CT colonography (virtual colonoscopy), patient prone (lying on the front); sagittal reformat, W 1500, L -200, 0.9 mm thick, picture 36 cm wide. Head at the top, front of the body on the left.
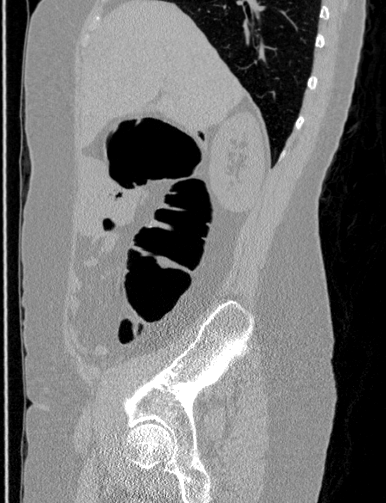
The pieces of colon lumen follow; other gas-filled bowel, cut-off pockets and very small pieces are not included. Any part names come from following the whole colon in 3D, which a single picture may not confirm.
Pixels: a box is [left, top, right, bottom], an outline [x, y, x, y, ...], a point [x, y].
The plane lies 7 cm right of the midline. 3 separate pieces of colon lumen.
Colon at [107, 118, 200, 187]: 5.4 cm wide, filled with gas. Colon at outline [130, 249, 140, 256, 153, 257, 163, 269, 178, 269, 189, 276, 187, 288, 179, 295, 172, 308, 157, 320, 147, 321, 128, 300, 125, 282, 126, 272, 130, 270, 127, 267]: 4.7 cm wide, gas-filled, no fluid. Colon at outline [189, 179, 204, 183, 211, 209, 210, 219, 205, 223, 208, 228, 206, 234, 200, 237, 204, 241, 202, 253, 193, 269, 165, 255, 153, 254, 136, 245, 134, 240, 135, 233, 138, 234, 143, 227, 174, 229, 169, 223, 155, 218, 155, 212, 160, 209, 185, 211, 165, 202, 165, 196, 176, 194, 170, 190, 172, 187]: 3.4 cm wide, gas-filled, no fluid.